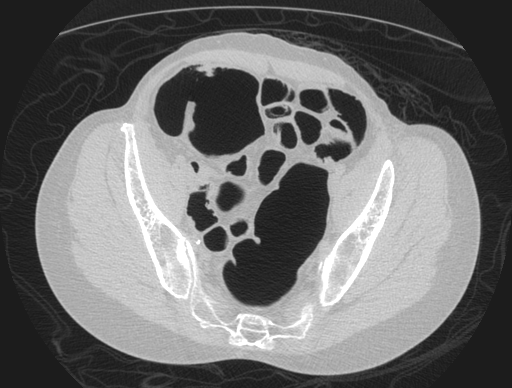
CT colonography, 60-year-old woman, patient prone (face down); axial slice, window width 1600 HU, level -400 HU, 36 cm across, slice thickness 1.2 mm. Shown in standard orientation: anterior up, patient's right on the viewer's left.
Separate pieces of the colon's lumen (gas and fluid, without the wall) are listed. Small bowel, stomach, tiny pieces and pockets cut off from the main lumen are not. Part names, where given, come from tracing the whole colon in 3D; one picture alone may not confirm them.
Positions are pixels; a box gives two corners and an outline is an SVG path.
Level: about 8 cm below the iliac crests. The open lumen of the colon shows in 3 places.
1. Colon, on the patient's right: x1=155 y1=67 x2=263 y2=154; 4.5 cm wide; gas only.
2. Colon, near the midline: x1=217 y1=183 x2=241 y2=209; 1.3 cm wide; gas-filled, no fluid.
3. Colon, near the midline: outline M297 164L327 173L323 232L283 294L266 304L244 302L229 289L224 268L229 262L237 264L233 249L238 243L251 239L260 244L261 239L255 234L256 214L263 200L279 189L282 178Z; 4.8 cm wide; gas-filled, no fluid.